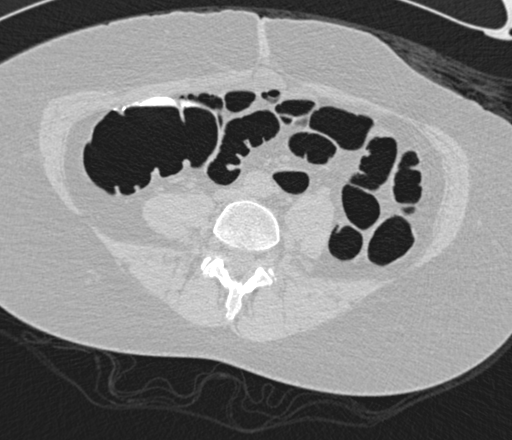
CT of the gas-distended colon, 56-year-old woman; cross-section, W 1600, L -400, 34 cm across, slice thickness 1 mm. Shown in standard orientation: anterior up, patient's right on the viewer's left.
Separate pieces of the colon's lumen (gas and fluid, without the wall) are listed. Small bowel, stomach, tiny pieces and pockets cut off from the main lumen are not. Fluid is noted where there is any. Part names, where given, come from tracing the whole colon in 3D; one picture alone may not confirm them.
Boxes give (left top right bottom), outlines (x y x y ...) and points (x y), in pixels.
Patient prone (lying on the front): fluid settles along the front wall.
Height: about 1 cm above the iliac crests. Colon lumen: 3 pieces.
Ascending colon near the cecum, on the patient's right, at (84 97 216 194): 4.6 cm wide, about 5% fluid, contrast-tagged, about 680 HU, up to 9 mm deep, fluid at (126 97 192 109). Descending colon, on the patient's left, at (368 217 412 264): 2.4 cm wide. Transverse colon, on the patient's left, at (394 152 420 202): 1.6 cm wide.
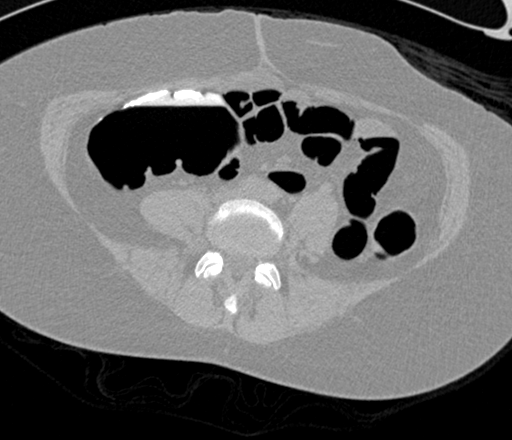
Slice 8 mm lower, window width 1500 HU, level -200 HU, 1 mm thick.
2 separate pieces of colon lumen.
Ascending colon near the cecum, on the patient's right, at (88 89 236 188): 4.8 cm wide, about 15% fluid, tagged (560 HU), up to 15 mm deep, fluid at (123 89 222 110). Descending colon, on the patient's left, at (375 212 414 254): 2.4 cm wide.
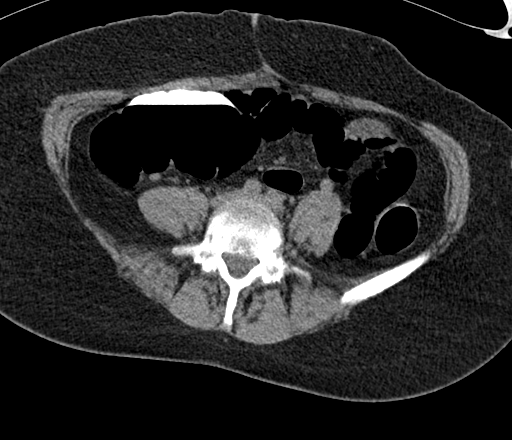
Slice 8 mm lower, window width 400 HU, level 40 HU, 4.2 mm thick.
Colon lumen: 2 pieces.
Ascending colon near the cecum, on the patient's right, at (92 89 256 182): 5.0 cm wide, fluid fills about 15%, tagged bright, near 490 HU, up to 13 mm deep, fluid at (129 89 229 107). Descending colon near the sigmoid colon, on the patient's left, at (377 208 415 251): 2.3 cm wide.